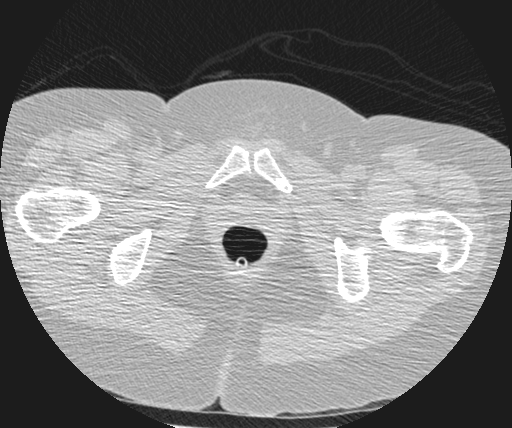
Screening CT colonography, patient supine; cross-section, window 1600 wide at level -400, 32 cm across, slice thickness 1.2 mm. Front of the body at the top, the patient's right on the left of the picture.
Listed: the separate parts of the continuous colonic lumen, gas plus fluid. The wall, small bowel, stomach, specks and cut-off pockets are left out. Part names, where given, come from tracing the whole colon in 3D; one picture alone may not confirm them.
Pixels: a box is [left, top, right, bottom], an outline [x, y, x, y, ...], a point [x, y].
Level: about 16 cm below the iliac crests. The open lumen of the colon shows in one place.
1. Rectum, near the midline: [223, 227, 266, 261]; 1.2 cm wide; gas, with bright residue at its wall.
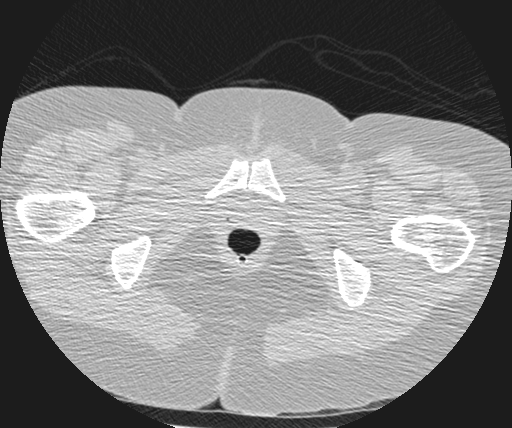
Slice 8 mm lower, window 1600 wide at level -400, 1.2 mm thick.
One piece of colon lumen.
1. Rectum, near the midline: [229, 230, 259, 253]; 1.4 cm wide; gas-filled; some tagged residue lies along the wall.
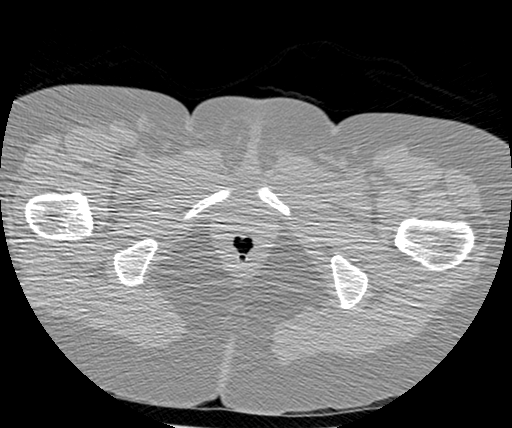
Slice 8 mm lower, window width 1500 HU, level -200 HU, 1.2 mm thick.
Colon lumen: one piece.
1. Rectum, near the midline: [234, 237, 251, 252]; 0.7 cm wide; gas-filled, no fluid.